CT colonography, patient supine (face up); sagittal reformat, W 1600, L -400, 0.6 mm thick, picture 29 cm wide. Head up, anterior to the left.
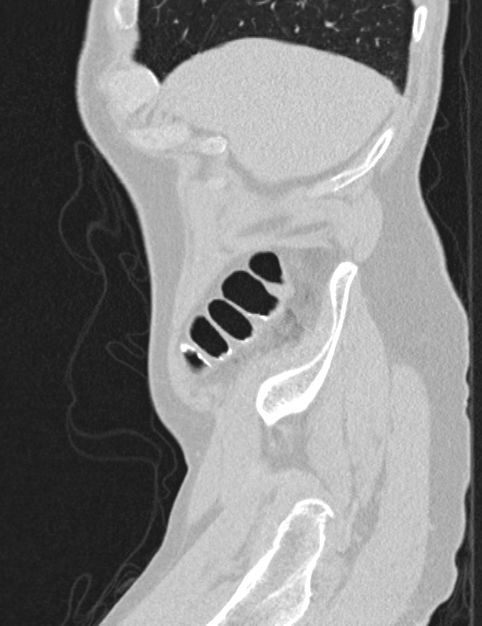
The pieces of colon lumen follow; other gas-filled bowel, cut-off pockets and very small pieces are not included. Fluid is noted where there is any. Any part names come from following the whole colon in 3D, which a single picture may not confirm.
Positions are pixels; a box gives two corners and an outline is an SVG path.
The plane lies 11 cm right of the midline. Colon lumen: 4 pieces.
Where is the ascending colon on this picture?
Ascending colon near the cecum, outline M213 301L226 302L229 306L233 307L236 311L243 315L251 327L248 336H245L242 339L235 338L226 329L222 328L221 325L211 316L209 306Z, 1.3 cm wide; outline M238 271H243L259 281L267 293L275 297L274 306L269 309L267 314L245 310L224 295L222 288L224 282Z, 1.9 cm wide; x1=250 y1=253 x2=280 y2=281, 1.4 cm wide.
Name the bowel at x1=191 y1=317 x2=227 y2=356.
Cecum-ascending junction, 1.3 cm wide.